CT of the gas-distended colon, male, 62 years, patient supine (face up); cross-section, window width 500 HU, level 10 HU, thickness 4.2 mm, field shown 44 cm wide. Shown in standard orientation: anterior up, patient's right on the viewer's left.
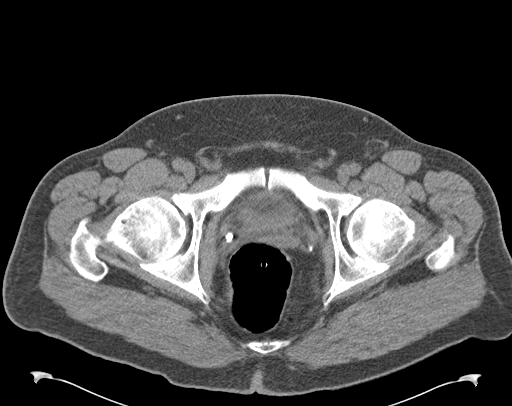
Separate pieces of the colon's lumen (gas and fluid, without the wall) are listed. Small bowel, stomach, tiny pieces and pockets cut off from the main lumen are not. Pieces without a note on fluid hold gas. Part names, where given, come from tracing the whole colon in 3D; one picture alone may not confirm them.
In pixels: boxes by their left, top, right and bottom edges, outlines as x,y pairs in turn, points as (x, y).
Level: about 16 cm below the top of the iliac crests. Colon lumen: one piece.
| Part | Side | Place | Width |
| --- | --- | --- | --- |
| rectum | near the midline | (l=231, t=246, r=290, b=331) | 4.7 cm |